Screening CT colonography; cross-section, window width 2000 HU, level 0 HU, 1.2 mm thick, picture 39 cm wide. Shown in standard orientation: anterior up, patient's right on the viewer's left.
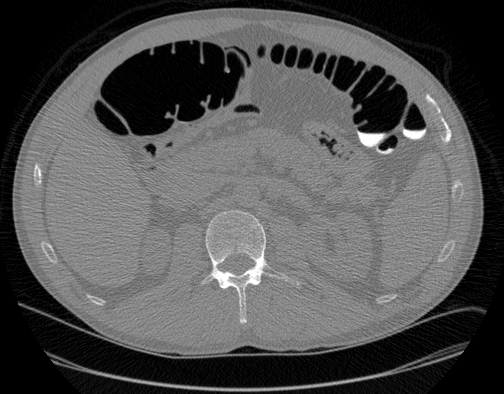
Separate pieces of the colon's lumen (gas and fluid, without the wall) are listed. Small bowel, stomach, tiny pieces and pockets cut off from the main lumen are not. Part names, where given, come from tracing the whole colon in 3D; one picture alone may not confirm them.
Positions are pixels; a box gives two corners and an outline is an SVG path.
Patient supine (lying on the back): fluid settles along the back wall.
Level: about 8 cm above the iliac crests. Colon lumen: 10 pieces.
1. Colon, on the patient's right: outline M98 101L120 121L127 133L120 134L112 131L100 121L95 110V105Z; 1.1 cm wide; filled with gas.
2. Colon, on the patient's right: outline M183 41L199 43L198 61L202 65L203 43L219 47L227 74L231 71L227 55L235 54L243 72L232 97L225 104L222 97L217 107L210 108L212 95L208 93L205 100L199 101L203 113L190 120L177 117L180 105L176 103L174 113L167 110L163 116L172 119L165 130L134 133L127 120L101 94L105 80L134 55L149 49L152 56L156 47L167 44H171L170 53L175 54V43Z; 5.0 cm wide; no fluid.
3. Colon, on the patient's left: x1=271 y1=45 x2=283 y2=62; 0.9 cm wide; gas only.
4. Colon, on the patient's left: x1=285 y1=47 x2=296 y2=66; 0.8 cm wide; filled with gas.
5. Colon, on the patient's left: x1=298 y1=49 x2=311 y2=67; 0.9 cm wide; no fluid.
6. Colon, on the patient's left: x1=314 y1=53 x2=325 y2=72; 0.6 cm wide; gas-filled, no fluid.
7. Colon, on the patient's left: x1=325 y1=56 x2=335 y2=78; 0.5 cm wide; filled with gas.
8. Colon, on the patient's left: outline M342 56L352 60L353 66H355L358 62L364 63L363 68L361 69L357 77L345 90L340 89L333 83L339 60Z; 1.6 cm wide; gas-filled, no fluid.
9. Colon, on the patient's left: outline M374 66L383 69L384 74L365 98L387 76L394 78L387 91L399 85L406 94V102L398 122L392 128L382 131L384 136L377 144L378 148L394 136L396 142L388 153H381L364 145L360 141L358 128L368 120L364 118L357 123L354 121V115L361 111L362 104L359 102L353 107L354 98L350 93Z; 2.9 cm wide; fluid fills about 15%, tagged bright, near 1030 HU, fluid at x1=358 y1=129 x2=392 y2=153.
10. Colon, on the patient's left: x1=403 y1=104 x2=425 y2=138; 1.6 cm wide; about 40% fluid, tagged bright, near 1020 HU, up to 10 mm deep, fluid at x1=403 y1=126 x2=425 y2=138.